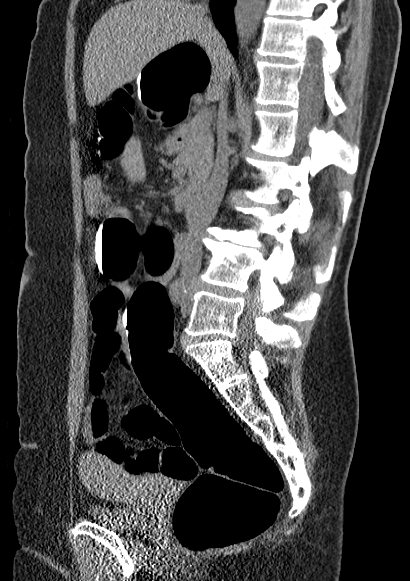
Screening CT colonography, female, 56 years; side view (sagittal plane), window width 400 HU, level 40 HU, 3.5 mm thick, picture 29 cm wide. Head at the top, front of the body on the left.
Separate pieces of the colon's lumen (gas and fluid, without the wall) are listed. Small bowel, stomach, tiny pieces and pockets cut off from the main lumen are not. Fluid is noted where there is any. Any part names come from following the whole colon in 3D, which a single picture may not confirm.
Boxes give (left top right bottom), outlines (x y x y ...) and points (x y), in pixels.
Patient prone (face down): fluid settles along the anterior wall.
The plane lies in the midline. 7 separate pieces of colon lumen.
1. Transverse colon: (96 219 136 276); 2.9 cm wide; fluid fills about 15%, tagged bright, near 1080 HU, up to 6 mm deep, fluid at (96 224 104 273).
2. Transverse colon: (97 103 130 152); 2.1 cm wide.
3. Transverse colon: (115 92 132 109); 0.7 cm wide.
4. Sigmoid colon near the rectum: outline (146 283 160 285 171 309 171 345 163 348 162 353 175 356 197 377 247 441 270 460 282 483 278 490 216 471 215 464 202 466 185 447 174 422 145 390 132 361 129 330 123 316 135 292); 3.7 cm wide; under 5% fluid, tagged bright, near 760 HU, up to 4 mm deep, fluid at (123 310 128 325).
5. Transverse colon: outline (188 43 204 53 209 66 207 80 202 89 188 94 185 115 170 124 178 115 163 120 168 110 165 107 157 109 139 96 137 78 163 53); 3.5 cm wide; almost all gas.
6. Transverse colon: (145 230 172 273); 1.9 cm wide.
7. Rectum: (174 475 277 547); 4.7 cm wide.